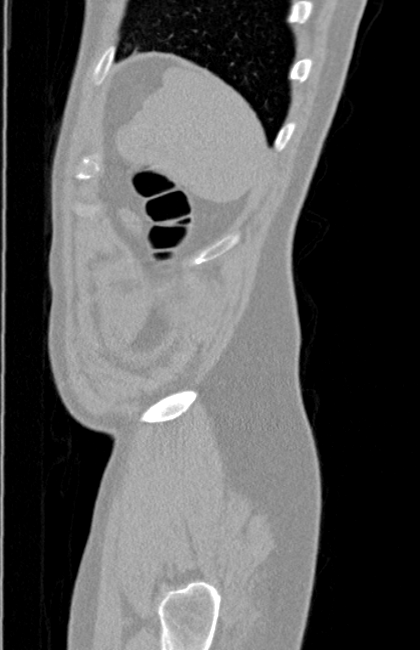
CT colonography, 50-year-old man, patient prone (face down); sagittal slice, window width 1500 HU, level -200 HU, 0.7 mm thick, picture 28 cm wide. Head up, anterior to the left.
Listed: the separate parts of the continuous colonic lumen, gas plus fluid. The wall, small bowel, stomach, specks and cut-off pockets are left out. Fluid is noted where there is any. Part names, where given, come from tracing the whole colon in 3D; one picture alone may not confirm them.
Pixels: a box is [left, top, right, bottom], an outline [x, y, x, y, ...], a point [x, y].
The plane lies 13 cm left of the midline. Colon lumen: 3 pieces.
1. Descending colon: [133, 173, 173, 196]; 1.5 cm wide.
2. Descending colon: [146, 191, 189, 220]; 1.6 cm wide.
3. Descending colon: [149, 226, 184, 247]; 1.4 cm wide.